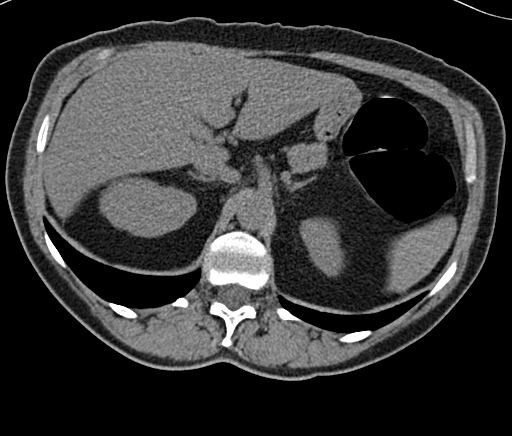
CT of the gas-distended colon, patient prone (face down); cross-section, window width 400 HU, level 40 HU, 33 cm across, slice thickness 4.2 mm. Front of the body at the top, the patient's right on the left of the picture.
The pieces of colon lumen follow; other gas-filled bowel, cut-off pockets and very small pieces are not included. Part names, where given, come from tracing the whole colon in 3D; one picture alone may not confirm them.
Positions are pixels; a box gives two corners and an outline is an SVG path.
The slice lies about 12 cm above the iliac crests. 2 separate pieces of colon lumen.
1. Splenic flexure running into the transverse colon, on the patient's left: x1=345 y1=100 x2=425 y2=153; 3.0 cm wide; no fluid.
2. Descending colon running into the splenic flexure, on the patient's left: x1=352 y1=152 x2=453 y2=216; 3.7 cm wide; gas-filled, no fluid.